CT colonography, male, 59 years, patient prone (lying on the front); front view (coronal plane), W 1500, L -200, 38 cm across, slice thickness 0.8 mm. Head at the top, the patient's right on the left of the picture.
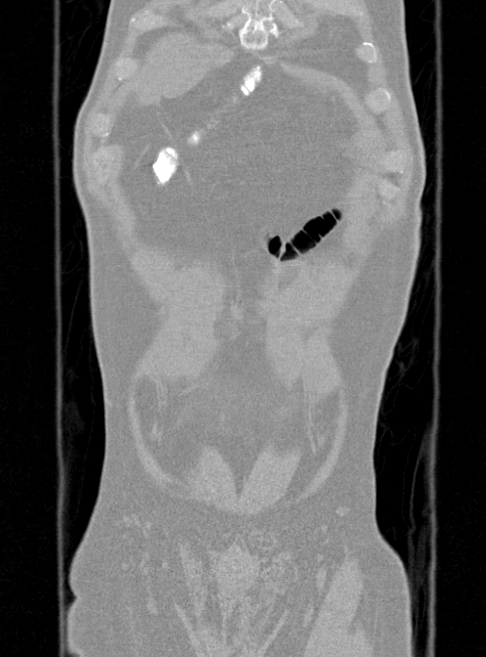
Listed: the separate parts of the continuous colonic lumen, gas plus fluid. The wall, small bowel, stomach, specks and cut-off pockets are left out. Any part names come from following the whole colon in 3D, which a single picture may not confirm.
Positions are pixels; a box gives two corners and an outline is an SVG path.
Colon lumen: 3 pieces.
Colon, on the patient's right, at x1=151 y1=146 x2=181 y2=183: 2.0 cm wide, filled with fluid, contrast-tagged, about 970 HU. Colon, on the patient's right, at x1=186 y1=131 x2=202 y2=144: 1.0 cm wide, filled with fluid, contrast-tagged, about 210 HU. Colon, near the midline, at outline M256 67L260 68L263 74L262 79L257 84L254 90L250 92L248 95H245L240 92L239 84L243 78Z: 1.2 cm wide, filled with fluid, tagged (510 HU).